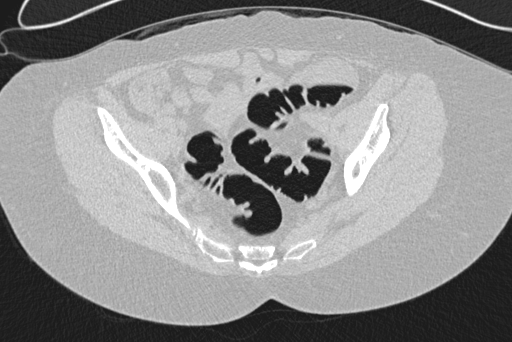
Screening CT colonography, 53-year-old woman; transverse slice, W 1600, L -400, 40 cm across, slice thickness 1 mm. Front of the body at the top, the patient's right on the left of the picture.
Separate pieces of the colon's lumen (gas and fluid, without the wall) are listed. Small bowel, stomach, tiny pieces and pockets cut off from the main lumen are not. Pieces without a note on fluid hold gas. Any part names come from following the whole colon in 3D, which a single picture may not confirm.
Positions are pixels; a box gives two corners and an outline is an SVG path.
Patient prone: fluid settles along the anterior wall.
Level: about 9 cm below the iliac crests. The open lumen of the colon shows in 5 places.
Sigmoid colon, on the patient's right, at outline M206 132L214 135L211 136L213 143L221 147L219 154L222 157V162L217 164L215 170L206 171L198 178H195L186 169L185 164H196L197 159L187 148L194 136Z: 1.9 cm wide. Sigmoid colon near the rectum, near the midline, at outline M236 175L248 177L253 183L261 185L273 195L280 209L281 218L276 228L257 234L251 233L243 225L235 222L236 218L242 216L247 220L253 213L249 208L248 200L236 203L233 197H227L223 193L227 176Z: 2.2 cm wide. Sigmoid colon, near the midline, at outline M246 130L255 133L248 139L249 145L265 140L270 148L263 157L265 164L277 156L289 157L290 163L283 170L285 176L294 167L299 174L302 172L307 176L309 169L302 161L305 156L328 161V171L316 192L309 196L304 193L302 200H296L281 191L280 186L275 188L241 165L232 152V144L234 138Z: 1.9 cm wide. Sigmoid colon, on the patient's left, at outline M330 55L337 59L344 58L350 67L357 70L355 86L346 93L342 91L335 103L326 102L322 106L318 99L315 104L311 103L308 89L312 88L303 84L299 93L304 103L297 108L283 92L290 112L279 105L281 112H274L277 119L268 126L259 125L249 118L248 106L255 96L263 94L268 97L276 85L283 83L293 73L298 74L310 64Z: 3.2 cm wide, fluid fills about 50%, not tagged, about 30 HU, up to 30 mm deep, fluid at x1=274 y1=55 x2=357 y2=93. Sigmoid colon, on the patient's left, at x1=308 y1=140 x2=329 y2=153: 0.7 cm wide.